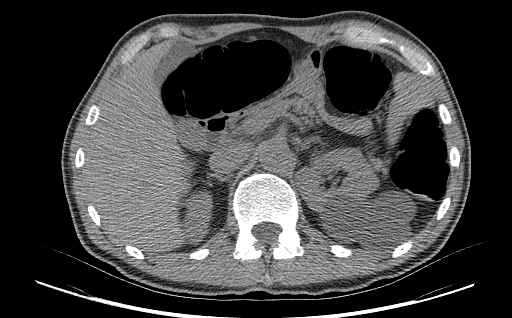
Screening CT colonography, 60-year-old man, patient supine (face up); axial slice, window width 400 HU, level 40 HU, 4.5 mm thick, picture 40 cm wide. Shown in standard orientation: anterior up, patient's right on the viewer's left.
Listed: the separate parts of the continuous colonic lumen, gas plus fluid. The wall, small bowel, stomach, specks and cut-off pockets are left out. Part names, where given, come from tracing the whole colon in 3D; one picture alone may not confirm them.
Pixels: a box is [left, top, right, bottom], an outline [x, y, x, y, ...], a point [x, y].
Height: about 13 cm above the iliac crests. 3 separate pieces of colon lumen.
1. Transverse colon running into the hepatic flexure, on the patient's right: [164, 42, 288, 117]; 4.5 cm wide; gas only.
2. Transverse colon near the left colic (splenic) flexure, on the patient's left: [324, 48, 389, 111]; 3.8 cm wide; gas only.
3. Descending colon near the left colic (splenic) flexure, on the patient's left: outline [423, 114, 434, 119, 433, 123, 426, 125, 436, 128, 440, 133, 424, 136, 429, 140, 441, 140, 445, 152, 443, 158, 426, 155, 421, 157, 431, 164, 444, 164, 447, 168, 443, 192, 437, 198, 407, 186, 401, 187, 391, 175, 392, 167, 407, 151, 406, 139, 411, 128, 419, 123, 415, 121]; 2.5 cm wide; gas-filled, no fluid.